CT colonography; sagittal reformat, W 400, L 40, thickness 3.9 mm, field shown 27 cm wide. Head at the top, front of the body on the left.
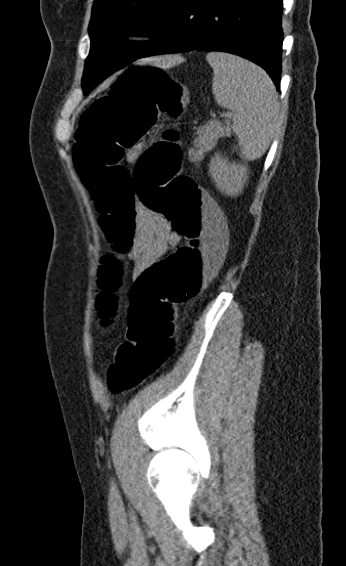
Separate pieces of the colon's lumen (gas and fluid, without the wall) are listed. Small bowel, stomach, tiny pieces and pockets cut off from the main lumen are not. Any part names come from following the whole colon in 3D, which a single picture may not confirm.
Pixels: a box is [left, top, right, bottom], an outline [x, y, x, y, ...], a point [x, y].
Patient supine (face up): fluid settles along the back wall.
The plane lies 9 cm left of the midline. The open lumen of the colon shows in 4 places.
Splenic flexure running into the transverse colon at outline [138, 69, 155, 70, 177, 85, 179, 91, 187, 91, 166, 110, 155, 101, 155, 119, 132, 143, 111, 140, 122, 149, 122, 155, 115, 162, 103, 162, 102, 166, 119, 167, 126, 173, 130, 208, 140, 209, 130, 210, 131, 223, 141, 224, 136, 233, 131, 230, 121, 247, 120, 242, 111, 240, 100, 222, 103, 216, 113, 214, 99, 210, 96, 203, 100, 199, 91, 192, 98, 185, 89, 187, 83, 180, 77, 168, 75, 147, 82, 117, 91, 111, 91, 105, 104, 97, 111, 104, 113, 86, 120, 77]: 3.4 cm wide, a little fluid, up to 7 mm deep, fluid at [133, 223, 141, 233]. Transverse colon at [98, 296, 112, 310]: 1.1 cm wide, gas only. Transverse colon at [101, 266, 118, 276]: 0.7 cm wide, gas only. Descending colon near the sigmoid colon at outline [161, 143, 177, 148, 178, 168, 153, 186, 166, 188, 181, 176, 208, 192, 212, 200, 199, 204, 223, 211, 228, 231, 219, 235, 229, 246, 205, 288, 196, 287, 192, 295, 185, 290, 179, 301, 167, 295, 157, 299, 170, 309, 171, 330, 164, 337, 171, 340, 170, 350, 136, 382, 117, 386, 110, 373, 118, 350, 138, 345, 128, 337, 136, 282, 179, 250, 195, 250, 191, 237, 149, 206, 137, 185, 140, 160]: 3.2 cm wide, about 20% fluid, not tagged, about 20 HU, up to 30 mm deep, fluid at [199, 191, 212, 200] and [191, 205, 229, 288].